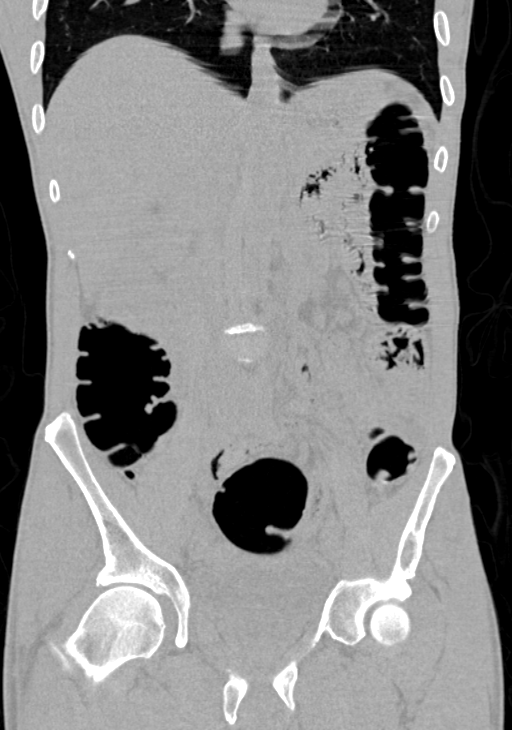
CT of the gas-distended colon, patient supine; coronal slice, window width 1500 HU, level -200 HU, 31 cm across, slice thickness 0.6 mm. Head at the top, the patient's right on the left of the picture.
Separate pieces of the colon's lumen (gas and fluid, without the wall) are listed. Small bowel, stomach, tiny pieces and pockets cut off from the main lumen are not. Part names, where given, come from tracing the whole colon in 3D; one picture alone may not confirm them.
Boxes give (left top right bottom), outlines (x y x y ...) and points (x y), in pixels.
Colon lumen: 4 pieces.
Ascending colon near the cecum, on the patient's right, at (77 325 175 464): 4.0 cm wide, filled with gas. Sigmoid colon, near the midline, at (213 459 306 552): 4.0 cm wide, gas-filled, no fluid. Descending colon near the splenic flexure, on the patient's left, at (366 104 427 324): 3.1 cm wide, gas-filled, no fluid. Junction of the sigmoid and descending colon, on the patient's left, at outline (391 437 400 439 404 445 412 448 407 452 406 459 408 462 405 465 404 471 400 475 389 479 392 474 385 468 378 468 371 476 367 468 370 452 379 443): 1.8 cm wide, gas-filled, no fluid.